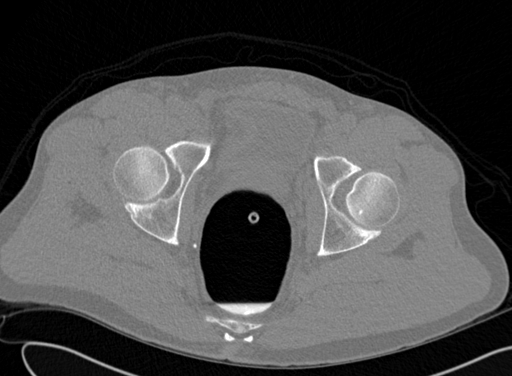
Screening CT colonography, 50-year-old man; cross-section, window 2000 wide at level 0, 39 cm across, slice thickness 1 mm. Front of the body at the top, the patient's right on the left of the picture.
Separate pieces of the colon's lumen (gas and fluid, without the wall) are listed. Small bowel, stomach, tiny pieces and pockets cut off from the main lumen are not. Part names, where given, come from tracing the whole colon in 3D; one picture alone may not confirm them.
Boxes give (left top right bottom), outlines (x y x y ...) and points (x y), in pixels.
Patient supine (lying on the back): fluid settles along the posterior wall.
Level: about 13 cm below the iliac crests. The open lumen of the colon shows in one place.
1. Rectum, across the midline: (200 191 290 314); 6.7 cm wide; about 5% fluid, tagged (780 HU), up to 11 mm deep, fluid at (216 301 272 314).